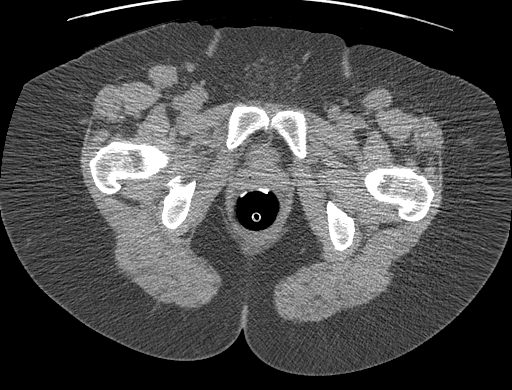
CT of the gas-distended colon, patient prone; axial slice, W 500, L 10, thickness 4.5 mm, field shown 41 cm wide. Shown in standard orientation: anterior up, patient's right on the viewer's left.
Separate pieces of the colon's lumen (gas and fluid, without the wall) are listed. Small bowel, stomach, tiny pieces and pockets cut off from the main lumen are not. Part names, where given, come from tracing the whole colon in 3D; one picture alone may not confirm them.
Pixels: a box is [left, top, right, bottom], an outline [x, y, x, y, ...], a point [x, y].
Height: about 16 cm below the top of the iliac crests. Colon lumen: one piece.
| Part | Side | Place | Width | Content |
| --- | --- | --- | --- | --- |
| rectum | near the midline | [238, 189, 276, 227] | 2.7 cm | 5% of it is fluid, tagged (430 HU), up to 6 mm deep, fluid at [257, 189, 267, 195] |